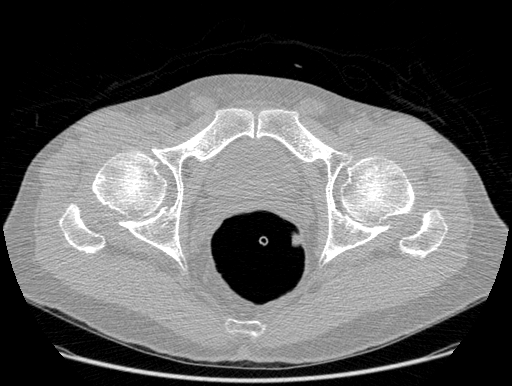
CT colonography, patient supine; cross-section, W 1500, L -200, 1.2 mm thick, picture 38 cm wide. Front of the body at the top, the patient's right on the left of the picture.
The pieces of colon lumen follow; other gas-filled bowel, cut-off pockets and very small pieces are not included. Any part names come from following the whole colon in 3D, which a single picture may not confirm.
Boxes give (left top right bottom), outlines (x y x y ...) and points (x y), in pixels.
Height: about 14 cm below the top of the iliac crests. One piece of colon lumen.
Rectum, near the midline, at (211 211 304 303): 5.6 cm wide, filled with gas.